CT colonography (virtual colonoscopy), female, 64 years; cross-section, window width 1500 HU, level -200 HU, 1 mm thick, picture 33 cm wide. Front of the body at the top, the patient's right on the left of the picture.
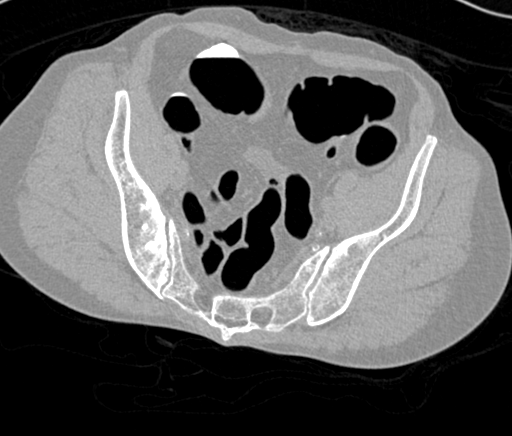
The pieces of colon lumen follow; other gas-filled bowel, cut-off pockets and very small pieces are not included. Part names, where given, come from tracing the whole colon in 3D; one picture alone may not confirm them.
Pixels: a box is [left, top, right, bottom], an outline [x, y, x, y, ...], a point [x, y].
Patient prone (face down): fluid settles along the front wall.
The slice lies about 7 cm below the iliac crests. Colon lumen: 6 pieces.
1. Cecum, on the patient's right: [164, 92, 199, 131]; 1.9 cm wide; fluid fills about 5%, tagged bright, near 620 HU, up to 3 mm deep, fluid at [172, 92, 185, 96].
2. Transverse colon, near the midline: [190, 43, 263, 113]; 3.4 cm wide; 15% of it is fluid, tagged (1250 HU), up to 11 mm deep, fluid at [196, 43, 240, 59].
3. Sigmoid colon, near the midline: outline [269, 189, 276, 191, 280, 202, 278, 215, 269, 226, 273, 241, 272, 252, 243, 288, 229, 288, 222, 280, 224, 266, 231, 253, 249, 247, 245, 240, 248, 215]; 1.9 cm wide; gas only.
4. Sigmoid colon, on the patient's left: [285, 175, 311, 237]; 1.6 cm wide; no fluid.
5. Transverse colon, on the patient's left: [288, 76, 394, 142]; 3.5 cm wide; gas-filled, no fluid.
6. Junction of the sigmoid and descending colon, on the patient's left: [357, 126, 395, 164]; 2.1 cm wide; gas-filled, no fluid.